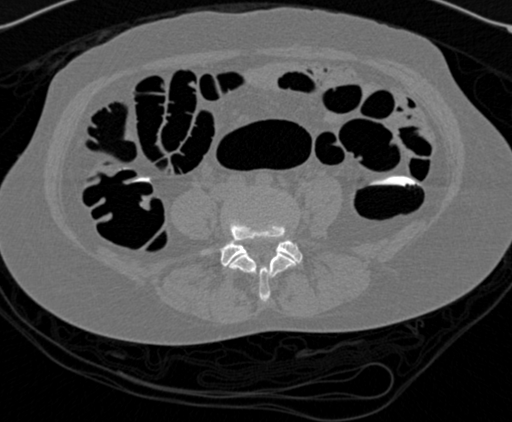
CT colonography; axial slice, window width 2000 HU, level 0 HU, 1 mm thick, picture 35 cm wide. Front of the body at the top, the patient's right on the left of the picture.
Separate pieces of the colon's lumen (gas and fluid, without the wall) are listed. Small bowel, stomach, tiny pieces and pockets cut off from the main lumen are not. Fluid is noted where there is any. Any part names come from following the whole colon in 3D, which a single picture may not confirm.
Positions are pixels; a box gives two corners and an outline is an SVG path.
The fluid lies against the front wall of the bowel, so the patient is prone (face down).
Height: at the top of the iliac crests. 6 separate pieces of colon lumen.
1. Ascending colon, on the patient's right: outline M121 171L135 173L123 179L122 184L146 183L151 186L150 193L139 196V207L149 211L151 201L158 199L163 210L159 228L136 248L116 243L98 231V224L113 218L111 211L96 218L92 215L94 209L106 202L104 196L90 205L83 198L87 188L100 183L102 174L111 178Z; 2.8 cm wide; gas, with bright residue at its wall.
2. Transverse colon, on the patient's right: outline M114 103L122 105L126 112L120 139L132 142L135 147V155L130 160H122L111 151L102 148L92 149L87 145L90 141L99 144V141L89 133L88 129L90 127L93 129L98 127L92 117L104 108L108 113H111L112 109L109 105Z; 1.7 cm wide.
3. Ascending colon, on the patient's right: x1=147 y1=232 x2=165 y2=250; 0.6 cm wide.
4. Sigmoid colon, near the midline: x1=217 y1=120 x2=310 y2=169; 3.3 cm wide.
5. Sigmoid colon, on the patient's left: x1=339 y1=119 x2=399 y2=170; 2.4 cm wide.
6. Descending colon near the sigmoid colon, on the patient's left: x1=355 y1=176 x2=423 y2=218; 2.5 cm wide; about 15% fluid, tagged bright, near 980 HU, up to 8 mm deep, fluid at x1=371 y1=176 x2=415 y2=187.